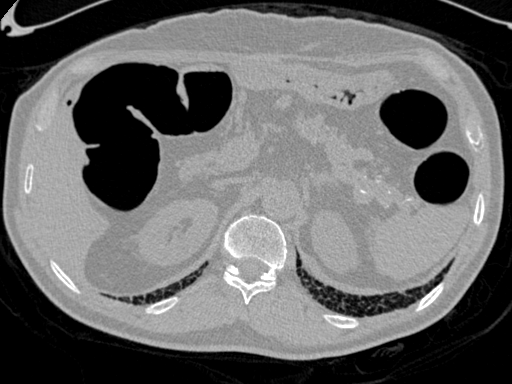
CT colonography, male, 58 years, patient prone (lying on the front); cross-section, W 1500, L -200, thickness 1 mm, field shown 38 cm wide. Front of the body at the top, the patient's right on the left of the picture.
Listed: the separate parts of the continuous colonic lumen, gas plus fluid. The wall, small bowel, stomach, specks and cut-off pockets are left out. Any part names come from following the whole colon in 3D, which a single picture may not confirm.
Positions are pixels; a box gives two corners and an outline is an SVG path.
Level: about 13 cm above the top of the iliac crests. 3 separate pieces of colon lumen.
| Part | Side | Place | Width | Content |
| --- | --- | --- | --- | --- |
| transverse colon running into the hepatic flexure | on the patient's right | outline M129 63L174 70L175 93L186 111L189 96L184 76L188 73L226 74L231 97L224 114L212 127L178 134L162 133L138 108L127 104L125 108L131 115L151 130L159 159L154 182L143 199L130 209H119L103 201L85 182L83 170L90 163L86 151L100 144L81 138L73 110L89 81L112 66Z | 4.9 cm | filled with gas |
| transverse colon | on the patient's left | x1=380 y1=90 x2=446 y2=148 | 4.0 cm | gas-filled, no fluid |
| descending colon near the splenic flexure | on the patient's left | x1=414 y1=152 x2=468 y2=203 | 3.5 cm | filled with gas |
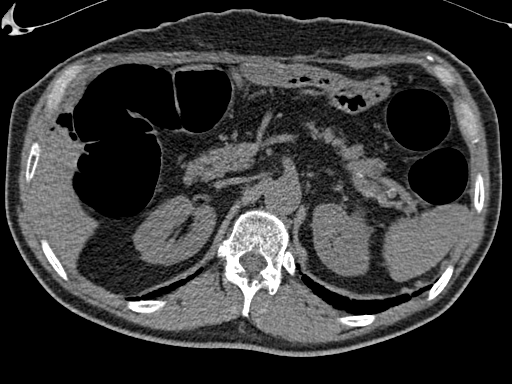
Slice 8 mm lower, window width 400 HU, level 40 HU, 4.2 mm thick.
The open lumen of the colon shows in 4 places.
| Part | Side | Place | Width | Content |
| --- | --- | --- | --- | --- |
| hepatic flexure | on the patient's right | x1=75 y1=66 x2=178 y2=213 | 5.1 cm | gas only |
| transverse colon | on the patient's right | x1=176 y1=71 x2=229 y2=130 | 3.4 cm | gas-filled, no fluid |
| transverse colon | on the patient's left | x1=388 y1=90 x2=448 y2=149 | 4.2 cm | no fluid |
| descending colon near the splenic flexure | on the patient's left | x1=410 y1=150 x2=466 y2=202 | 3.5 cm | no fluid |
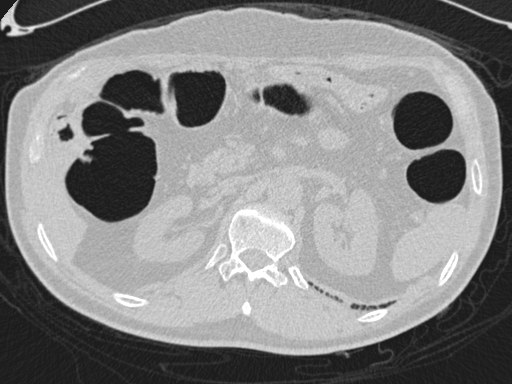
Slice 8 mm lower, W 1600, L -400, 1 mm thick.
The open lumen of the colon shows in 6 places.
| Part | Side | Place | Width | Content |
| --- | --- | --- | --- | --- |
| hepatic flexure running into the cecum-ascending junction | on the patient's right | x1=66 y1=102 x2=156 y2=221 | 5.1 cm | gas-filled, no fluid |
| transverse colon running into the hepatic flexure | on the patient's right | x1=101 y1=71 x2=162 y2=112 | 2.7 cm | filled with gas |
| transverse colon | on the patient's right | x1=171 y1=72 x2=224 y2=126 | 3.4 cm | gas-filled, no fluid |
| transverse colon | near the midline | x1=264 y1=85 x2=306 y2=113 | 1.7 cm | gas-filled, no fluid |
| transverse colon | on the patient's left | x1=394 y1=92 x2=451 y2=148 | 4.0 cm | gas-filled, no fluid |
| descending colon | on the patient's left | x1=407 y1=150 x2=464 y2=201 | 3.5 cm | gas only |